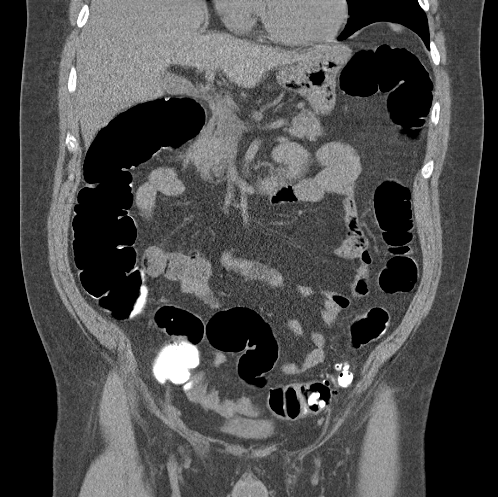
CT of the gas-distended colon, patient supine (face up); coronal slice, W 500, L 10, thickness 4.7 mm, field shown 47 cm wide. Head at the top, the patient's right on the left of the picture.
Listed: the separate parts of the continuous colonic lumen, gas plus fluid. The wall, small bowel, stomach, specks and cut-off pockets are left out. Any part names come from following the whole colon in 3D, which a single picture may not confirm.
In pixels: boxes by their left, top, right and bottom edges, outlines as x,y pairs in turn, points as (x, y).
Colon lumen: 11 pieces.
Colon, on the patient's right, at outline (170,99,197,104,203,112,203,123,193,136,176,146,160,144,145,160,119,169,129,174,131,200,127,208,120,208,126,212,115,218,130,218,135,236,130,244,119,242,114,248,133,249,134,263,123,273,129,278,138,272,138,286,145,289,142,306,133,313,131,308,122,316,85,288,81,280,85,269,75,259,73,222,78,214,75,207,82,204,80,191,96,190,103,184,86,180,85,161,96,138,113,120,140,105): 4.7 cm wide, under 5% fluid, tagged bright, near 790 HU, fluid at (l=131, t=287, r=145, b=313). Colon, on the patient's right, at (l=155, t=343, r=197, b=382): 2.6 cm wide, fluid-filled, almost no gas, contrast-tagged, about 770 HU. Colon, near the midline, at outline (235,308,248,309,255,313,267,325,276,345,276,357,270,368,250,378,241,375,240,360,247,351,254,352,258,344,254,342,249,345,248,337,240,350,223,350,212,343,207,331,216,314): 3.6 cm wide, gas-filled, no fluid. Colon, on the patient's left, at (l=270, t=390, r=281, b=412): 1.1 cm wide, filled with gas. Colon, on the patient's left, at (l=287, t=389, r=297, b=417): 0.9 cm wide, gas-filled, no fluid. Colon, on the patient's left, at outline (317,383,326,388,328,390,329,395,326,404,317,405,315,410,312,405,308,405,306,403,307,399,304,390,310,389,313,385,316,385): 1.9 cm wide, about 60% fluid, tagged (700 HU), fluid at (l=304, t=389, r=328, b=405). Colon, on the patient's left, at outline (381,46,389,50,406,50,427,74,432,87,426,92,431,98,425,115,414,118,420,120,420,125,397,122,389,106,390,96,405,84,404,78,388,90,381,90,376,81,376,90,367,95,351,94,342,87,342,75,350,61,360,53,374,55): 3.2 cm wide, gas only. Colon, on the patient's left, at outline (376,308,386,313,386,320,383,323,383,327,376,335,371,337,367,341,356,341,353,338,354,326,363,319,368,319,370,317,369,313): 1.9 cm wide, gas, with bright residue at its wall. Colon, on the patient's left, at (l=375, t=184, r=411, b=231): 2.8 cm wide, gas only. Colon, on the patient's left, at (l=380, t=257, r=415, b=292): 2.0 cm wide, gas only. Colon, on the patient's left, at (l=384, t=233, r=410, b=244): 1.1 cm wide, gas-filled, no fluid.